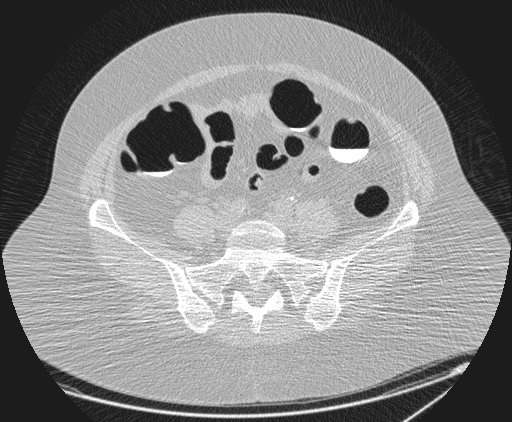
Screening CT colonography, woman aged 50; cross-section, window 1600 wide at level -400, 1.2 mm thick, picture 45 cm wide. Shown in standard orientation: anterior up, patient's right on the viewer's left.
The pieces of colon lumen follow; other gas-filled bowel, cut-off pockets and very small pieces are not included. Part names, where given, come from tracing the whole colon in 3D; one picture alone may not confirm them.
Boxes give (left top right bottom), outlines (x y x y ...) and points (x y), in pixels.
The fluid lies against the posterior wall of the bowel, so the patient is supine.
Height: about 4 cm below the iliac crests. The open lumen of the colon shows in 5 places.
1. Ascending colon near the cecum, on the patient's right: outline (123 152 127 154 135 164 135 170 126 170 122 165 121 156); 0.9 cm wide; no fluid.
2. Cecum near the ascending colon, on the patient's right: outline (175 102 188 110 203 140 203 151 188 161 178 160 171 152 167 157 172 166 168 174 138 174 142 169 127 142 128 135 153 109 161 106 165 112 171 112 170 104); 3.8 cm wide; 5% of it is fluid, tagged bright, near 760 HU, up to 7 mm deep, fluid at (138 169 170 176).
3. Transverse colon, on the patient's left: (270 80 320 127); 3.6 cm wide; gas, with bright residue at its wall.
4. Transverse colon, on the patient's left: (330 120 368 161); 3.1 cm wide; 35% of it is fluid, tagged bright, near 1260 HU, up to 14 mm deep, fluid at (330 146 366 161).
5. Sigmoid-descending junction, on the patient's left: (355 186 388 216); 2.1 cm wide; filled with gas.
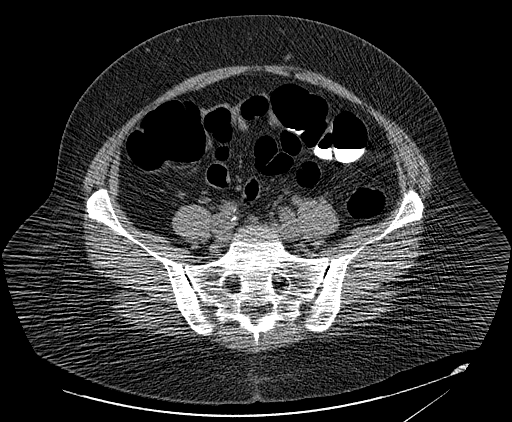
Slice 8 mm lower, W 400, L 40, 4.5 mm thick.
The open lumen of the colon shows in 3 places.
1. Cecum near the ascending colon, on the patient's right: (128 102 203 168); 4.4 cm wide; filled with gas.
2. Transverse colon, on the patient's left: outline (286 86 297 87 325 103 324 126 315 146 319 147 327 135 328 146 335 146 334 124 338 116 346 112 364 128 361 153 350 161 341 161 335 156 319 156 314 146 303 139 309 127 297 129 287 126 274 110 272 96); 3.2 cm wide; fluid fills about 15%, tagged (1240 HU), up to 16 mm deep, fluid at (314 144 362 161).
3. Sigmoid-descending junction, on the patient's left: (349 189 383 216); 2.2 cm wide; gas only.
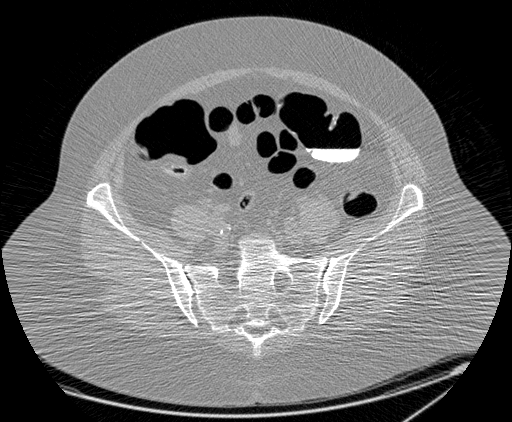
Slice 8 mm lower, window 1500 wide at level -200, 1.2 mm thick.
Colon lumen: 3 pieces.
1. Cecum near the ascending colon, on the patient's right: (135 100 216 163); 4.3 cm wide; filled with gas.
2. Transverse colon, on the patient's left: outline (292 93 315 96 323 101 326 107 323 116 331 115 327 126 330 132 341 114 352 115 360 133 358 151 352 159 328 161 312 156 298 133 280 117 284 99); 3.3 cm wide; about 20% fluid, contrast-tagged, about 1320 HU, up to 13 mm deep, fluid at (307 147 358 161).
3. Sigmoid-descending junction, on the patient's left: outline (363 193 368 194 374 198 376 202 374 209 368 213 358 216 353 215 353 213 347 213 345 211 344 204 358 198 359 195); 1.6 cm wide; gas-filled, no fluid.